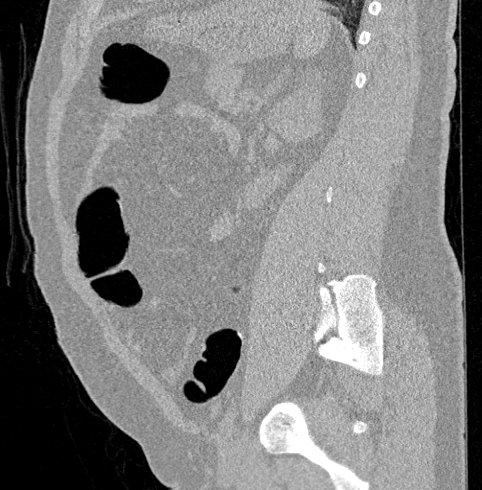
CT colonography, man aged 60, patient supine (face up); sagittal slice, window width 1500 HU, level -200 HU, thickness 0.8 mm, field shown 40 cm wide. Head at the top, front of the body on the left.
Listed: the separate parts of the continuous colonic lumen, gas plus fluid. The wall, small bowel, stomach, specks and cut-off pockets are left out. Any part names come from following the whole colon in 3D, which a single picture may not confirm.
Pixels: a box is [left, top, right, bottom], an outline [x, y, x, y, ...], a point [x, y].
The plane lies 6 cm left of the midline. The open lumen of the colon shows in 4 places.
1. Sigmoid colon: [76, 188, 128, 276]; 3.8 cm wide; gas-filled, no fluid.
2. Sigmoid colon: [91, 270, 141, 306]; 2.6 cm wide; gas only.
3. Left colic (splenic) flexure running into the transverse colon: [101, 43, 168, 103]; 4.4 cm wide; gas only.
4. Sigmoid colon: outline [224, 329, 235, 331, 240, 339, 239, 356, 235, 366, 217, 393, 206, 398, 205, 401, 192, 401, 185, 394, 184, 386, 193, 382, 203, 393, 207, 391, 203, 382, 194, 375, 194, 367, 197, 362, 207, 361, 203, 356, 207, 348, 207, 339]; 2.8 cm wide; filled with gas.